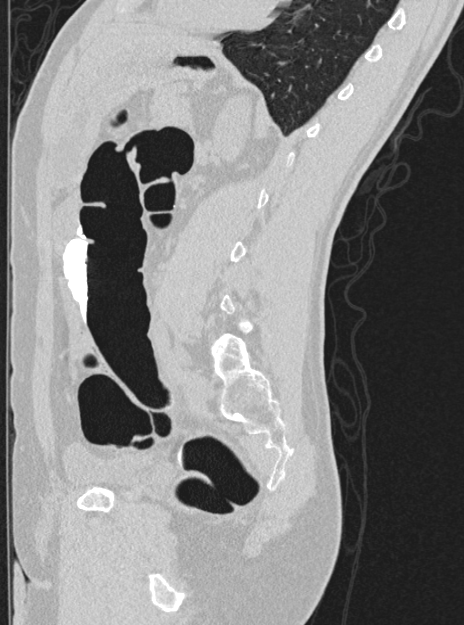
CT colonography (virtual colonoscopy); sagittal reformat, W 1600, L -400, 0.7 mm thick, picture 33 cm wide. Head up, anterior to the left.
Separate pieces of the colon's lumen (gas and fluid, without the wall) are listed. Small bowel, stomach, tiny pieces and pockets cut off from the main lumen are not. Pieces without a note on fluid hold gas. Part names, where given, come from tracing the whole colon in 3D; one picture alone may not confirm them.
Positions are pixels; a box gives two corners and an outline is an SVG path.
The fluid lies against the anterior wall of the bowel, so the patient is prone (lying on the front).
The plane lies 4 cm left of the midline. The open lumen of the colon shows in 6 places.
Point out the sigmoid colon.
Outline M164 128L185 132L193 143L192 162L184 173L174 170L169 178L160 175L142 182L137 147L133 145L125 153L137 184L142 209L139 220L146 236L141 265L136 269L142 274L149 313L145 334L157 379L167 392L164 405L155 408L138 399L101 352L88 322L83 320L80 302L68 286L63 255L68 242L80 237L77 214L81 209L107 206L103 201L82 199L81 182L91 156L104 142L115 143L114 150L120 153L135 135Z, 5.0 cm wide, fluid fills about 10%, tagged bright, near 1610 HU, up to 20 mm deep, fluid at x1=63 y1=214 x2=90 y2=318; x1=144 y1=182 x2=174 y2=211, 1.8 cm wide; x1=151 y1=214 x2=170 y2=227, 0.9 cm wide.
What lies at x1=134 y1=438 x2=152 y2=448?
Transverse colon, 0.5 cm wide.
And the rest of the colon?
Transverse colon, x1=78 y1=375 x2=151 y2=445, 3.7 cm wide.
Rectum, x1=177 y1=437 x2=257 y2=512, 2.5 cm wide, under 5% fluid, tagged (330 HU), up to 6 mm deep, fluid at x1=177 y1=449 x2=184 y2=462.